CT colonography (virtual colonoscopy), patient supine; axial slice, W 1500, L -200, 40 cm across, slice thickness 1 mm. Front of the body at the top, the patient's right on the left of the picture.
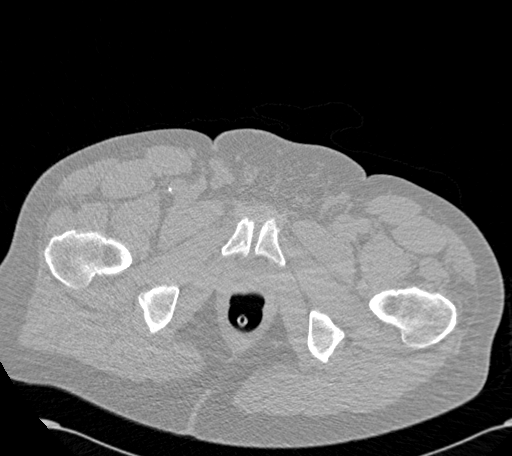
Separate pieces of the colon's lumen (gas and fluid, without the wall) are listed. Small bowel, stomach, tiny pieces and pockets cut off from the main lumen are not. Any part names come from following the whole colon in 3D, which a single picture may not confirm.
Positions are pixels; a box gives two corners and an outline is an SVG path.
The slice lies about 19 cm below the iliac crests. Colon lumen: one piece.
1. Rectum, near the midline: x1=229 y1=295 x2=263 y2=330; 1.6 cm wide; gas only.
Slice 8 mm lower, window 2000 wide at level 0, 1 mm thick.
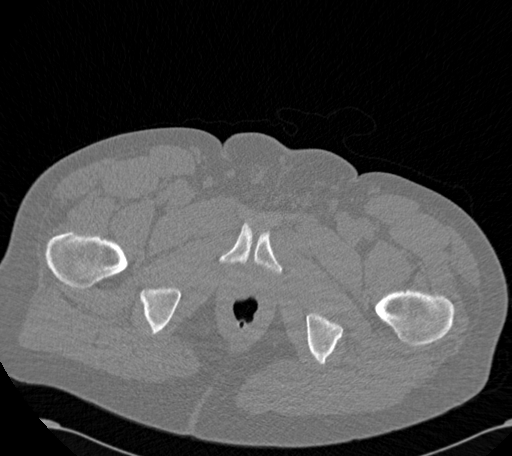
Colon lumen: one piece.
1. Rectum, near the midline: x1=234 y1=299 x2=256 y2=321; 1.2 cm wide; no fluid.
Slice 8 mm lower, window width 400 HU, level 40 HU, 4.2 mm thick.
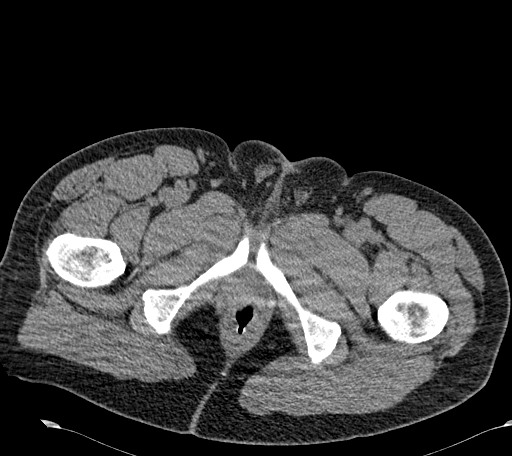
Colon lumen: one piece.
1. Rectum, near the midline: x1=237 y1=310 x2=250 y2=324; 0.7 cm wide; filled with gas.